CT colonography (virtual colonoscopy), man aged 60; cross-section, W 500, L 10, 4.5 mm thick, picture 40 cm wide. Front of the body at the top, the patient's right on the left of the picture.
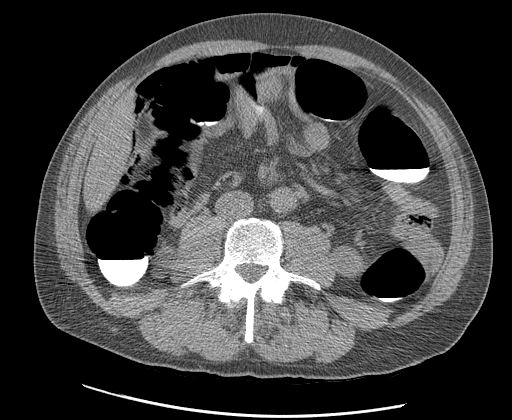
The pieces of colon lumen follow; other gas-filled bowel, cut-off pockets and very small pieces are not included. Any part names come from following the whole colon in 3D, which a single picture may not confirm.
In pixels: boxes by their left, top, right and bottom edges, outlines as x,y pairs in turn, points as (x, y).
Position: supine, as the fluid layers on the posterior side.
Height: about 2 cm above the iliac crests. Colon lumen: 5 pieces.
1. Right colic (hepatic) flexure running into the ascending colon, on the patient's right: outline (158,179,165,184,162,187,169,196,147,198,159,211,160,218,154,219,157,231,147,227,156,237,154,244,138,246,144,259,144,271,130,284,115,284,104,275,100,257,90,246,89,226,100,214,107,213,110,221,118,216,123,208,109,207,117,195,128,191,139,194,145,184); 3.5 cm wide; about 20% fluid, contrast-tagged, about 1010 HU, up to 23 mm deep, fluid at (l=99, t=257, r=144, b=285).
2. Transverse colon, on the patient's right: outline (192,64,199,68,202,65,208,67,210,83,215,88,223,84,228,97,223,103,224,111,217,119,197,120,189,114,186,121,195,131,180,135,172,142,172,131,160,125,160,119,155,115,159,108,168,107,157,100,157,93,159,89,167,88,162,81,170,69,183,65,192,68); 3.6 cm wide; gas-filled; some tagged residue lies along the wall.
3. Transverse colon, on the patient's left: (l=297, t=60, r=364, b=118); 4.0 cm wide; filled with gas.
4. Transverse colon, on the patient's left: (l=360, t=116, r=427, b=181); 4.2 cm wide; fluid fills about 20%, tagged bright, near 970 HU, up to 12 mm deep, fluid at (l=371, t=166, r=427, b=181).
5. Descending colon, on the patient's left: (l=363, t=250, r=422, b=301); 3.5 cm wide; 5% of it is fluid, contrast-tagged, about 470 HU, up to 5 mm deep, fluid at (l=379, t=296, r=400, b=301).
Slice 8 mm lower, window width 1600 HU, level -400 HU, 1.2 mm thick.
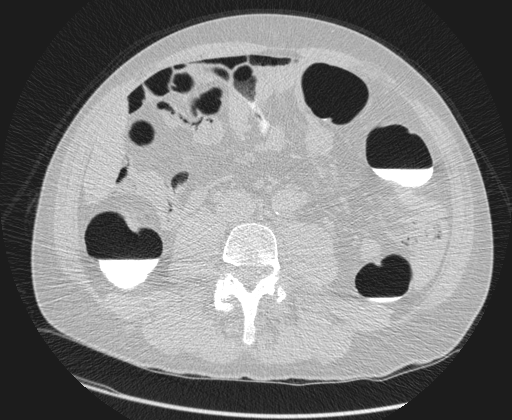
The open lumen of the colon shows in 7 places.
1. Ascending colon near the right colic (hepatic) flexure, on the patient's right: outline (106,212,117,214,138,236,144,229,151,230,161,241,156,263,134,286,117,286,101,269,99,258,88,253,87,228,95,217); 4.0 cm wide; about 35% fluid, tagged bright, near 970 HU, up to 25 mm deep, fluid at (l=99, t=257, r=157, b=288).
2. Cecum, on the patient's right: (l=130, t=122, r=152, b=144); 1.6 cm wide; gas only.
3. Transverse colon, on the patient's right: (l=173, t=74, r=191, b=91); 1.1 cm wide; gas-filled, no fluid.
4. Transverse colon, on the patient's right: outline (214,88,219,90,220,95,216,98,220,101,220,103,216,111,209,113,204,112,196,106,196,101,199,100,202,95,211,91); 1.4 cm wide; no fluid.
5. Transverse colon, on the patient's left: (l=302, t=63, r=367, b=123); 3.9 cm wide; gas-filled, no fluid.
6. Descending colon, on the patient's left: (l=355, t=256, r=410, b=301); 2.8 cm wide; 10% of it is fluid, tagged bright, near 590 HU, up to 5 mm deep, fluid at (l=367, t=295, r=399, b=301).
7. Transverse colon, on the patient's left: (l=366, t=125, r=431, b=186); 4.0 cm wide; fluid fills about 30%, contrast-tagged, about 1020 HU, up to 16 mm deep, fluid at (l=373, t=166, r=431, b=186).
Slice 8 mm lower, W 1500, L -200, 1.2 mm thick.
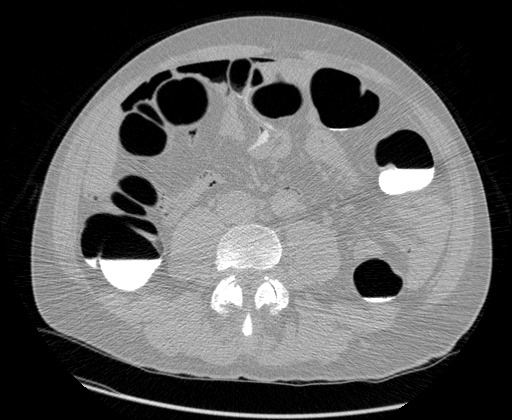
10 separate pieces of colon lumen.
1. Ascending colon, on the patient's right: (l=81, t=214, r=159, b=290); 4.2 cm wide; about 40% fluid, tagged bright, near 1000 HU, up to 27 mm deep, fluid at (l=86, t=257, r=159, b=290).
2. Ascending colon, on the patient's right: outline (115,193,118,193,128,200,139,205,145,212,144,214,127,212,117,206,113,201,113,195); 0.9 cm wide; no fluid.
3. Cecum near the ascending colon, on the patient's right: (l=120, t=113, r=165, b=155); 2.8 cm wide; no fluid.
4. Ascending colon near the cecum, on the patient's right: outline (129,176,136,176,144,179,149,183,154,190,154,195,156,198,152,204,143,203,132,197,122,189,120,181); 1.6 cm wide; no fluid.
5. Cecum, on the patient's right: (l=138, t=104, r=161, b=123); 0.7 cm wide; gas only.
6. Cecum, on the patient's right: (l=157, t=78, r=206, b=124); 3.3 cm wide; filled with gas.
7. Sigmoid colon, near the midline: (l=253, t=83, r=300, b=117); 2.5 cm wide; no fluid.
8. Transverse colon, on the patient's left: (l=311, t=68, r=378, b=127); 3.6 cm wide; gas-filled; some tagged residue lies along the wall.
9. Descending colon near the sigmoid colon, on the patient's left: (l=354, t=260, r=401, b=301); 3.0 cm wide; fluid fills about 10%, tagged bright, near 690 HU, up to 5 mm deep, fluid at (l=365, t=295, r=393, b=301).
10. Transverse colon, on the patient's left: (l=376, t=130, r=433, b=194); 4.0 cm wide; 45% of it is fluid, tagged (1010 HU), up to 26 mm deep, fluid at (l=382, t=162, r=433, b=194).